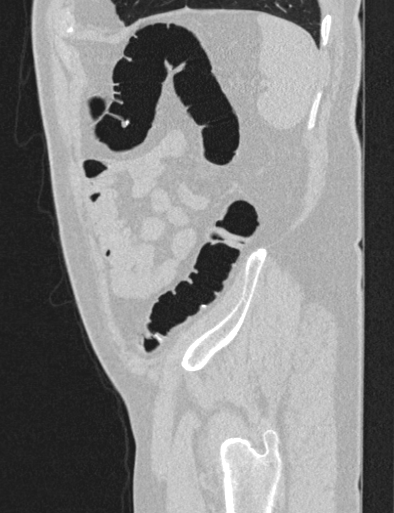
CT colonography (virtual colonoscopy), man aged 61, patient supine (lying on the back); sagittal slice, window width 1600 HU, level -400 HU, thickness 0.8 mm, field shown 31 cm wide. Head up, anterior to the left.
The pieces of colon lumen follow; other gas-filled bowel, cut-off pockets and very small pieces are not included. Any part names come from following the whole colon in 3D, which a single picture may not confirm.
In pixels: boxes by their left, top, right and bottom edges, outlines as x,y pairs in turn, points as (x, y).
The plane lies 11 cm left of the midline. 5 separate pieces of colon lumen.
| Part | Place | Width | Content |
| --- | --- | --- | --- |
| transverse colon | (l=90, t=97, r=104, b=118) | 1.1 cm | gas-filled, no fluid |
| stretch from the descending colon to the transverse colon | outline (155,24,185,29,205,53,210,74,237,121,238,142,228,162,218,164,207,159,202,132,208,125,196,122,188,111,191,105,185,104,176,92,174,76,185,69,185,59,174,67,164,58,166,75,142,141,113,150,96,134,96,125,105,115,120,121,122,128,130,123,128,118,109,111,113,102,124,102,114,95,121,94,114,89,120,84,113,80,114,69,122,58,133,60,124,53,130,38,137,39,138,31) | 3.3 cm | no fluid |
| sigmoid colon | (l=144, t=339, r=158, b=350) | 0.8 cm | gas only |
| sigmoid-descending junction | outline (208,243,211,246,223,244,238,251,235,260,230,263,226,278,221,281,221,289,214,290,212,300,199,304,194,313,186,315,183,321,169,328,165,334,151,331,149,324,152,322,150,317,154,305,167,292,175,295,176,287,181,282,189,285,193,283,189,276,199,271,195,265,201,249) | 2.6 cm | gas-filled, no fluid |
| descending colon | outline (237,201,246,202,252,206,256,215,256,221,258,223,248,236,239,235,238,233,229,231,223,226,216,225,217,221,222,221,224,219,229,207) | 2.4 cm | no fluid |